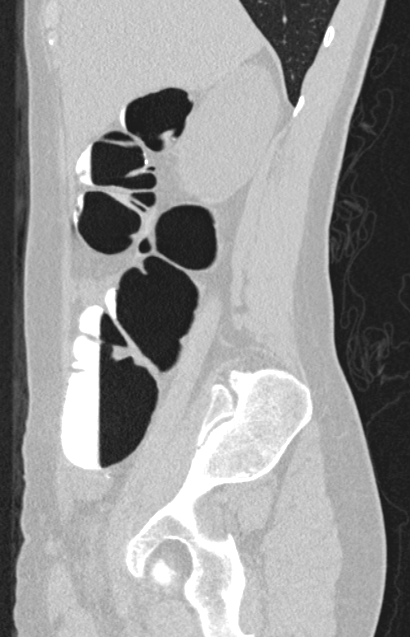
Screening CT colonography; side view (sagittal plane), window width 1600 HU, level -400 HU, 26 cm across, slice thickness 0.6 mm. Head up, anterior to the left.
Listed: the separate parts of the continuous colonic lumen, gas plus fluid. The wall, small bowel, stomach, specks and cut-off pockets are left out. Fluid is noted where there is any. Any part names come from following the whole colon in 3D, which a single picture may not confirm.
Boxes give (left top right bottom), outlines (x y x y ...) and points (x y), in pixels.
The fluid lies against the anterior wall of the bowel, so the patient is prone (face down).
The plane lies 6 cm right of the midline. The open lumen of the colon shows in 8 places.
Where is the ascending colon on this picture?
Ascending colon near the cecum, outline (148 257 157 257 185 273 197 294 189 327 178 338 175 360 164 370 144 354 105 303 107 291 119 286 124 273 131 268 148 274 144 265), 4.5 cm wide, about 5% fluid, contrast-tagged, about 600 HU, up to 9 mm deep, fluid at (105 286 119 317); (156 206 215 269), 3.6 cm wide.
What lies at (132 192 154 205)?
Transverse colon, 0.7 cm wide.
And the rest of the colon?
Cecum, (64 312 157 467), 5.5 cm wide, about 45% fluid, tagged (650 HU), up to 25 mm deep, fluid at (64 312 103 467).
Transverse colon, (74 192 139 253), 3.2 cm wide, 5% of it is fluid, contrast-tagged, about 400 HU, fluid at (74 193 84 220).
Transverse colon, (75 142 155 188), 2.6 cm wide, 20% of it is fluid, tagged (530 HU), up to 13 mm deep, fluid at (75 145 94 183).
Transverse colon, (104 132 131 140), 0.5 cm wide.
Hepatic flexure, outline (170 88 185 92 191 107 184 118 180 134 174 135 173 127 162 131 157 136 161 141 161 148 154 150 146 145 137 133 131 133 121 124 120 112 136 99), 2.5 cm wide, 5% of it is fluid, tagged (460 HU), up to 4 mm deep, fluid at (120 107 126 125).